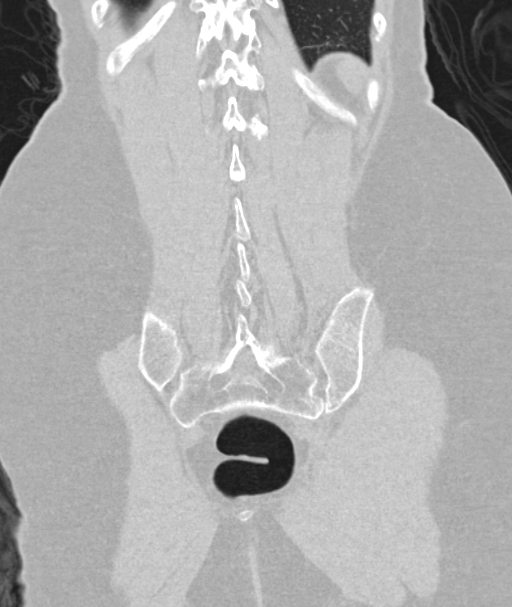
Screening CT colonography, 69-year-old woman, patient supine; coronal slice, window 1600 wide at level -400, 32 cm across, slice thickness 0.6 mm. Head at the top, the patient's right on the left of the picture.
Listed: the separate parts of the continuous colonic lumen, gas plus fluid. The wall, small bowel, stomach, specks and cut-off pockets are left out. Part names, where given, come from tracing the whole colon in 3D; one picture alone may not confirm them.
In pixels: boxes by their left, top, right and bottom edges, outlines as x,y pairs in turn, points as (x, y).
The open lumen of the colon shows in one place.
1. Rectum near the sigmoid colon, near the midline: (l=214, t=417, r=293, b=495); 2.3 cm wide; no fluid.